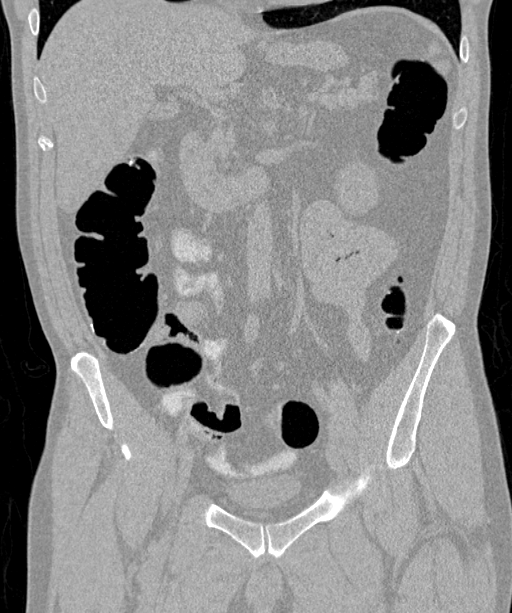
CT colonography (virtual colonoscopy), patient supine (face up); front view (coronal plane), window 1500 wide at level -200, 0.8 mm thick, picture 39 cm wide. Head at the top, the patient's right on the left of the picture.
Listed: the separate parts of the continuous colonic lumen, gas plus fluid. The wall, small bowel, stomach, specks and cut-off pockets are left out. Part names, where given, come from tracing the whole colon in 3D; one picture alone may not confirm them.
In pixels: boxes by their left, top, right and bottom edges, outlines as x,y pairs in turn, points as (x, y).
6 separate pieces of colon lumen.
1. Ascending colon, on the patient's right: (l=75, t=159, r=157, b=353); 4.9 cm wide; gas, with bright residue at its wall.
2. Cecum, on the patient's right: (l=146, t=344, r=200, b=386); 3.0 cm wide; filled with gas.
3. Sigmoid colon, on the patient's left: (l=282, t=402, r=318, b=447); 2.7 cm wide; gas only.
4. Descending colon running into the left colic (splenic) flexure, on the patient's left: (l=378, t=60, r=446, b=162); 3.9 cm wide; no fluid.
5. Junction of the sigmoid and descending colon, on the patient's left: (l=382, t=287, r=404, b=314); 1.5 cm wide; filled with gas.
6. Sigmoid colon, on the patient's left: (l=386, t=318, r=401, b=327); 0.7 cm wide; gas only.